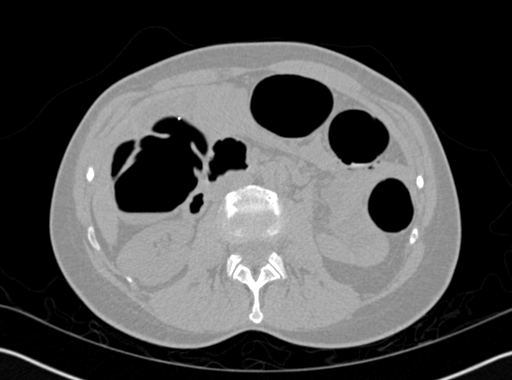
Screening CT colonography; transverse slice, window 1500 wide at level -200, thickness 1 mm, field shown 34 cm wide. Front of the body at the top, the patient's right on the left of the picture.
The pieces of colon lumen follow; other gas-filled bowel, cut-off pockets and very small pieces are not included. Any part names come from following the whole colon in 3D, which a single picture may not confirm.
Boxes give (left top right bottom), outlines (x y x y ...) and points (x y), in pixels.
The fluid lies against the posterior wall of the bowel, so the patient is supine (face up).
Level: about 7 cm above the top of the iliac crests. 5 separate pieces of colon lumen.
1. Ascending colon, on the patient's right: outline (130 141 133 142 132 149 116 174 113 176 112 164 114 160 114 155 117 149 122 144); 0.8 cm wide; gas-filled, no fluid.
2. Right colic (hepatic) flexure running into the ascending colon, on the patient's right: outline (167 118 183 121 204 139 204 153 193 140 189 142 201 162 200 169 192 167 196 184 163 218 150 224 128 224 119 215 115 184 136 161 142 139 170 137 168 132 153 129); 4.1 cm wide; 10% of it is fluid, not tagged, about 20 HU, up to 10 mm deep, fluid at (119 210 168 224).
3. Transverse colon, near the midline: (251 75 332 136); 4.1 cm wide; gas only.
4. Transverse colon, on the patient's left: (329 110 388 163); 3.4 cm wide; filled with gas.
5. Descending colon, on the patient's left: (368 179 412 231); 2.8 cm wide; no fluid.